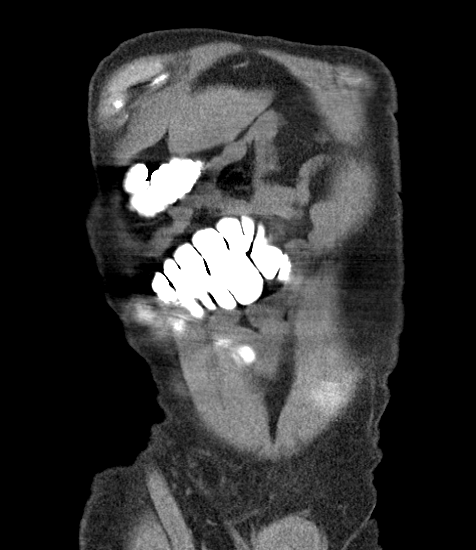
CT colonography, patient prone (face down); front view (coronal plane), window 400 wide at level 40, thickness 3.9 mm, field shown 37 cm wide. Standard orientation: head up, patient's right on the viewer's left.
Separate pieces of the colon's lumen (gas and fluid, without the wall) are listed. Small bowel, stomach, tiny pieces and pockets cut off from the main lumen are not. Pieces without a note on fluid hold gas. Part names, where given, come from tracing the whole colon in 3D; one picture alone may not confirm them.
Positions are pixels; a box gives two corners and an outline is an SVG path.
2 separate pieces of colon lumen.
Colonic loop, on the patient's right, at x1=125 y1=160 x2=196 y2=215: 2.8 cm wide, fluid-filled, almost no gas, contrast-tagged, about 2040 HU. Colonic loop, across the midline, at outline M225 219L248 220L256 230L261 229L262 244L275 247L287 257L285 275L264 277L257 297L244 302L237 300L231 307L212 297L213 306L209 307L193 297L200 309L198 314L183 297L160 295L153 283L157 274L164 271L165 261L172 259L177 249L192 245L196 232L214 228Z: 6.0 cm wide, fluid-filled, almost no gas, contrast-tagged, about 1680 HU.